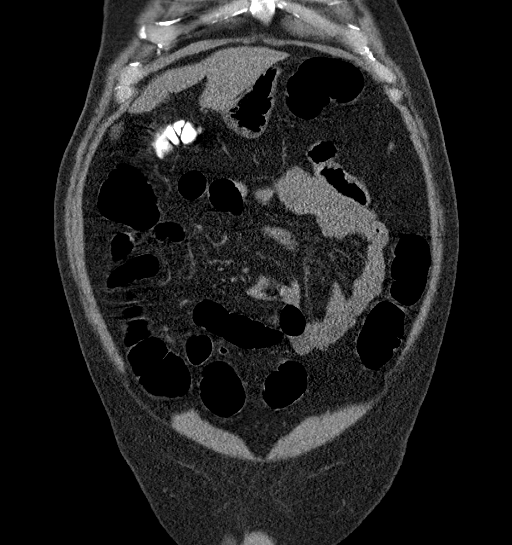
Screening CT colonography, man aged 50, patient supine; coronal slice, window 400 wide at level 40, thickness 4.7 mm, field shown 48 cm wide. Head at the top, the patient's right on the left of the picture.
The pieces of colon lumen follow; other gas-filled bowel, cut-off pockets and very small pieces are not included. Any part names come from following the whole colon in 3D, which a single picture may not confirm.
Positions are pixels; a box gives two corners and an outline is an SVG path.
The open lumen of the colon shows in 9 places.
1. Right colic (hepatic) flexure, on the patient's right: x1=99 y1=171 x2=157 y2=228; 4.3 cm wide; gas only.
2. Upper cecum or lowest ascending colon, on the patient's right: x1=128 y1=332 x2=144 y2=343; 0.6 cm wide; gas-filled, no fluid.
3. Cecum near the ascending colon, on the patient's right: outline M148 339L159 340L165 348L166 351L158 361L159 363L170 353L182 362L188 378L183 392L172 394L167 391L152 390L142 379L145 373L138 372L130 354Z; 3.0 cm wide; gas-filled, no fluid.
4. Transverse colon, on the patient's right: outline M177 121L189 122L198 130L195 140L190 143L182 141L172 143L168 153L159 155L148 145L150 133L156 131L160 124H171Z; 2.1 cm wide; mostly fluid.
5. Sigmoid colon, on the patient's right: x1=201 y1=364 x2=243 y2=414; 3.6 cm wide; gas-filled, no fluid.
6. Sigmoid colon, near the midline: x1=265 y1=363 x2=305 y2=406; 2.9 cm wide; no fluid.
7. Left colic (splenic) flexure, on the patient's left: outline M318 58L351 65L360 75V88L349 99L341 100L339 94H328V101L324 105L313 100L312 103L318 110L312 116L306 117L291 107L288 86L294 76H300L299 69L306 61Z; 3.6 cm wide; gas only.
8. Junction of the sigmoid and descending colon, on the patient's left: x1=358 y1=302 x2=402 y2=366; 3.1 cm wide; no fluid.
9. Descending colon, on the patient's left: x1=392 y1=235 x2=428 y2=303; 3.0 cm wide; gas-filled, no fluid.